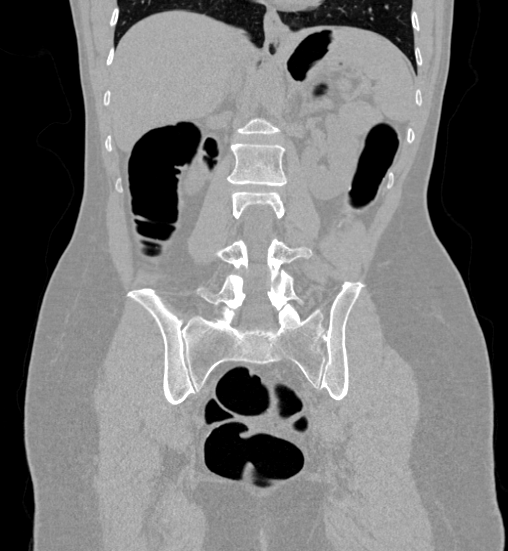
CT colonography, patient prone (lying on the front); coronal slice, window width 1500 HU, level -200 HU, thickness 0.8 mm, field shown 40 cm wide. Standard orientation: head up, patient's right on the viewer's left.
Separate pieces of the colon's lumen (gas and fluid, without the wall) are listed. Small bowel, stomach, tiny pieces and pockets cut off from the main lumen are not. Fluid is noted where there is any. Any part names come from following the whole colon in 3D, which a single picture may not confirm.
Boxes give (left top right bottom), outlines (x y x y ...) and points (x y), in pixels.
6 separate pieces of colon lumen.
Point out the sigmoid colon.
Near the midline, (216 368 268 415), 3.0 cm wide; near the midline, (277 387 301 416), 1.4 cm wide; on the patient's left, (295 418 306 429), 0.7 cm wide.
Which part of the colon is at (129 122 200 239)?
Hepatic flexure running into the ascending colon, 3.6 cm wide.
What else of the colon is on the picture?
Rectum near the sigmoid colon, across the midline, (205 423 303 478), 3.3 cm wide.
Descending colon, on the patient's left, outline (380 124 387 125 394 131 398 141 397 148 390 165 377 185 373 198 363 205 354 206 349 193 359 159 369 132), 2.5 cm wide.